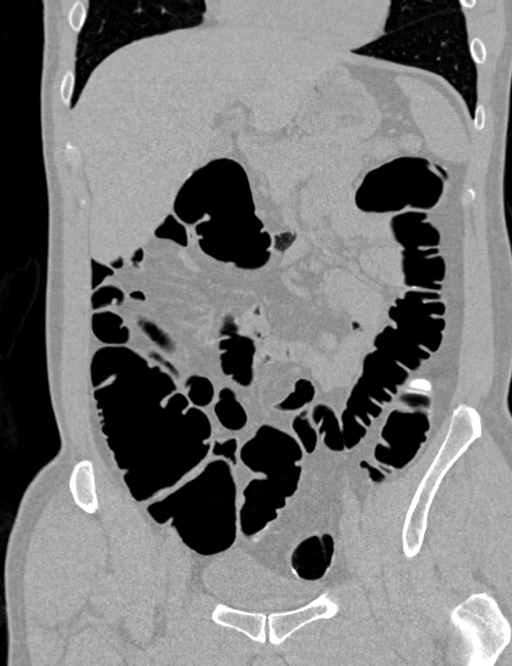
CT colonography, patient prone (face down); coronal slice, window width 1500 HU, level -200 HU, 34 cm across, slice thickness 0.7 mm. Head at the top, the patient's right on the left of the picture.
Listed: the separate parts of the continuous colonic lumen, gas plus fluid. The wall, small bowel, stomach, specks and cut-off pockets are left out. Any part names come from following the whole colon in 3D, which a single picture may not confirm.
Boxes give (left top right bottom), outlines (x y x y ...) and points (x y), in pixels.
The open lumen of the colon shows in 11 places.
1. Ascending colon near the cecum, on the patient's right: outline (104 348 125 348 149 368 157 367 174 385 158 402 159 406 165 408 173 396 180 394 187 401 180 413 184 416 195 408 209 424 209 435 201 440 208 445 205 455 173 484 140 500 125 480 129 469 119 467 107 440 109 436 102 429 103 408 97 406 95 391 112 384 117 377 114 372 93 384 91 365 96 352); 5.0 cm wide; filled with gas.
2. Cecum, on the patient's right: outline (217 461 227 465 234 486 234 537 223 550 200 553 183 540 172 524 173 516 158 522 148 508 165 500 197 478 208 464); 4.0 cm wide; gas-filled, no fluid.
3. Transverse colon, on the patient's right: outline (219 159 232 160 244 171 253 214 262 225 259 232 269 237 265 249 268 257 254 268 205 252 199 242 204 237 196 227 211 216 204 212 188 223 174 207 178 193 195 171); 3.6 cm wide; gas only.
4. Transverse colon, on the patient's right: outline (228 323 232 324 235 328 234 333 239 337 251 340 253 346 250 365 251 376 249 382 246 384 238 382 233 377 234 374 232 372 226 373 222 366 221 356 228 350 221 348 220 345 222 340 227 340 231 337 230 334 222 332 226 330 225 327); 1.8 cm wide; gas-filled, no fluid.
5. Sigmoid colon, near the midline: outline (264 425 296 442 300 457 293 464 300 469 295 489 283 498 283 506 274 509 275 517 254 533 247 534 241 524 241 510 246 502 244 491 251 481 266 480 268 475 248 466 241 451); 2.9 cm wide; gas-filled, no fluid.
6. Sigmoid colon, on the patient's left: (293 535 332 579); 2.1 cm wide; gas only.
7. Transverse colon, on the patient's left: outline (408 292 438 295 420 299 443 305 442 314 428 315 443 321 437 348 418 343 428 356 414 368 396 359 406 373 403 381 394 393 382 388 389 400 368 395 380 411 365 413 368 424 354 413 365 432 355 444 332 449 326 430 320 432 324 417 317 422 315 410 323 406 332 412 343 432 342 414 364 361 378 349 378 335 398 327 389 311); 2.2 cm wide; filled with gas.
8. Splenic flexure, on the patient's left: (356 158 441 210); 3.0 cm wide; no fluid.
9. Sigmoid-descending junction, on the patient's left: (361 462 382 480); 0.6 cm wide; gas-filled, no fluid.
10. Sigmoid-descending junction, on the patient's left: outline (415 379 424 379 431 385 428 393 429 411 423 414 428 426 423 433 424 440 419 442 410 460 401 467 395 467 378 460 375 455 376 447 380 445 389 450 391 447 382 433 392 412 417 412 401 405 403 395 411 388); 2.5 cm wide; about 20% fluid, tagged (360 HU), fluid at (401 379 431 412).
11. Transverse colon, on the patient's left: outline (406 213 424 214 425 217 419 221 429 224 437 232 436 244 418 244 416 248 424 252 429 249 437 250 423 257 433 259 439 256 442 260 443 276 440 280 432 281 438 284 439 288 408 285 406 282 403 253 406 248 396 237 393 226 393 219); 1.8 cm wide; no fluid.